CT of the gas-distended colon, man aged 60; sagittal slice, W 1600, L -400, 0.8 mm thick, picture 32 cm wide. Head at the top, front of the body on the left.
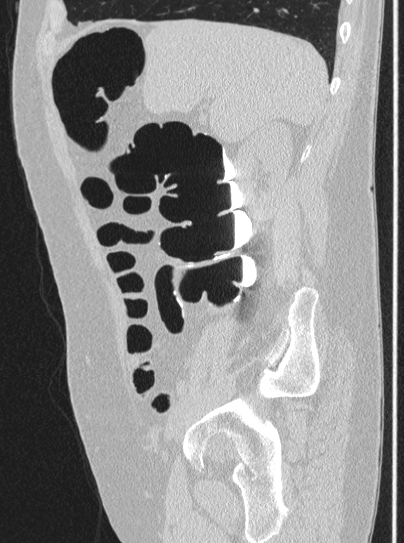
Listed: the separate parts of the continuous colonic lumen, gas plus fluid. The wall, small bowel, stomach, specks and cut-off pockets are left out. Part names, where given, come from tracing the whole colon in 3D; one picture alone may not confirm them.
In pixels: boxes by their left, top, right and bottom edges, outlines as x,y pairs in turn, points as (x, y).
The fluid lies against the posterior wall of the bowel, so the patient is supine (face up).
The plane lies 7 cm right of the midline. Colon lumen: 3 pieces.
Transverse colon at outline (113,28,130,30,140,38,143,65,133,84,125,85,114,99,108,98,103,86,96,88,94,96,101,97,107,108,94,122,104,122,107,131,101,146,90,150,67,132,54,99,53,73,59,59,79,39): 4.4 cm wide, no fluid. Stretch from the hepatic flexure to the cecum at outline (169,122,185,124,193,136,201,133,214,139,232,165,231,178,242,196,240,210,251,225,249,237,239,247,234,249,230,244,229,248,216,250,211,258,196,261,169,255,161,247,162,233,168,228,193,224,190,219,172,221,159,209,162,197,179,196,168,192,178,186,176,182,164,185,172,173,165,173,160,182,154,173,155,188,150,192,128,193,119,188,111,163,131,152,129,144,135,148,134,136,139,129,152,123,161,129): 4.6 cm wide, about 10% fluid, tagged (1820 HU), fluid at (l=221, t=153, r=251, b=248). Cecum near the ascending colon at (l=180, t=257, r=255, b=304): 2.9 cm wide, fluid fills about 20%, contrast-tagged, about 1460 HU, up to 19 mm deep, fluid at (l=232, t=257, r=255, b=290).